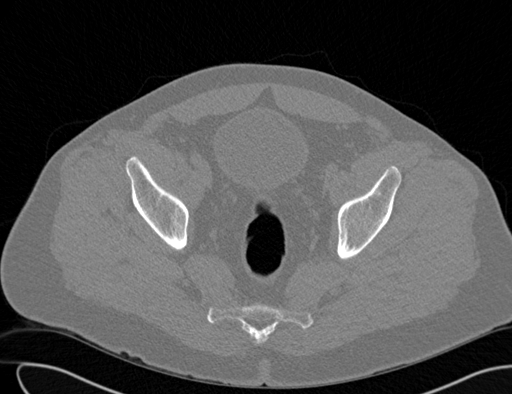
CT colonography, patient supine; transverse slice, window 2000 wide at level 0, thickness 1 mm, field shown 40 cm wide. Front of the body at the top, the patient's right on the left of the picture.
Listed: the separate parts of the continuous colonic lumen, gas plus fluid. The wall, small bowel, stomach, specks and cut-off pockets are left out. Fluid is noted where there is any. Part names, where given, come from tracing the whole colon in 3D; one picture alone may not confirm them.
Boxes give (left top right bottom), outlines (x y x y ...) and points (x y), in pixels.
Level: about 11 cm below the iliac crests. One piece of colon lumen.
1. Rectum near the sigmoid colon, near the midline: (247 212 283 274); 2.7 cm wide.
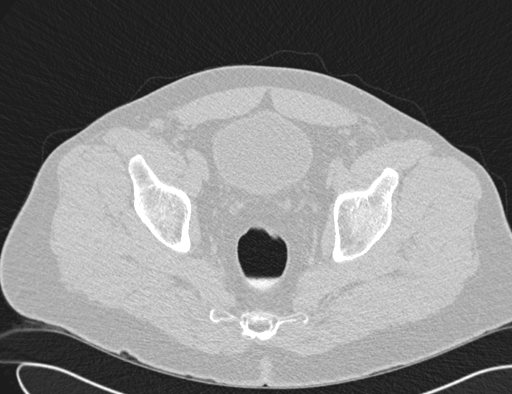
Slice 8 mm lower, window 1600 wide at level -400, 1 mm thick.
Colon lumen: one piece.
1. Rectum, near the midline: (238 230 286 288); 3.5 cm wide; 15% of it is fluid, tagged bright, near 280 HU, up to 10 mm deep, fluid at (247 276 279 288).
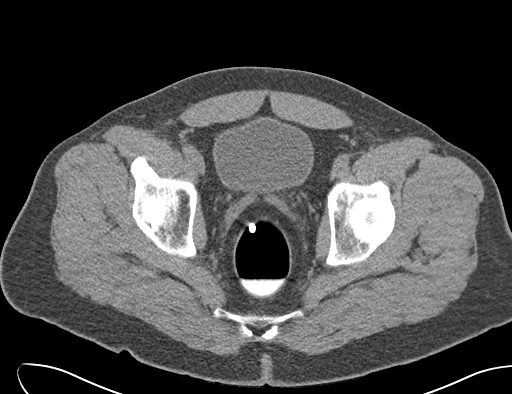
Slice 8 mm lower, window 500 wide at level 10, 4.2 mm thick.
One piece of colon lumen.
1. Rectum, near the midline: (237 225 287 296); 4.0 cm wide; 25% of it is fluid, contrast-tagged, about 320 HU, up to 16 mm deep, fluid at (241 276 284 296).